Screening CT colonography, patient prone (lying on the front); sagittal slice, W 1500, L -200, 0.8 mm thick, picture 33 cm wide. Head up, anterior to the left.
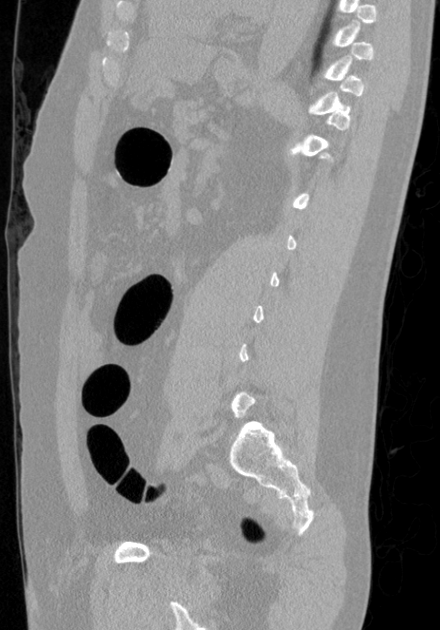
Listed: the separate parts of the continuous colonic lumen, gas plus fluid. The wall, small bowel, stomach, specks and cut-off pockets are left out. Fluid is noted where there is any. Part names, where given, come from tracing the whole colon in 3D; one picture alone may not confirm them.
Pixels: a box is [left, top, right, bottom], an outline [x, y, x, y, ...], a point [x, y].
The plane lies 3 cm left of the midline. Colon lumen: 7 pieces.
1. Loop of colon: [83, 365, 129, 416]; 3.1 cm wide.
2. Loop of colon: [88, 425, 128, 483]; 2.4 cm wide.
3. Loop of colon: [115, 275, 171, 344]; 3.2 cm wide.
4. Loop of colon: [116, 128, 170, 185]; 4.1 cm wide.
5. Loop of colon: outline [131, 470, 138, 474, 144, 481, 139, 501, 133, 501, 117, 490, 119, 484]; 1.7 cm wide.
6. Loop of colon: [146, 488, 157, 499]; 0.6 cm wide.
7. Loop of colon: [243, 520, 261, 539]; 1.1 cm wide.